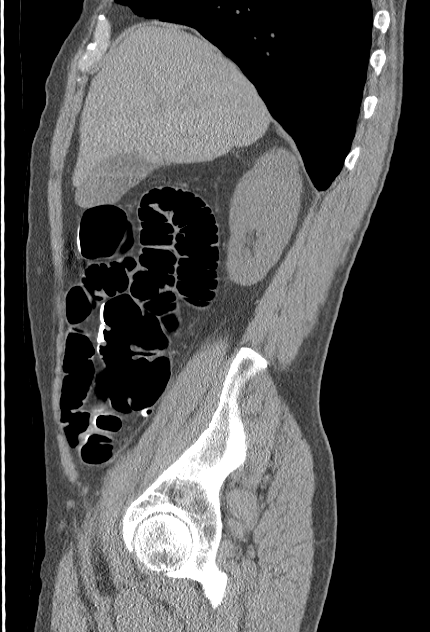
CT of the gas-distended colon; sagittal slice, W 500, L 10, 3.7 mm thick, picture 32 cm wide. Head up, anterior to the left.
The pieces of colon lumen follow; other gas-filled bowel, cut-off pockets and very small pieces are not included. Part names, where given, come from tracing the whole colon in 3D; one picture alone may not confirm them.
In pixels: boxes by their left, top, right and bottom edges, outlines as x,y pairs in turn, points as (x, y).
Patient prone (lying on the front): fluid settles along the anterior wall.
The plane lies 7 cm right of the midline. Colon lumen: 2 pieces.
1. Transverse colon: (l=77, t=206, r=125, b=257); 3.1 cm wide; filled with gas.
2. Cecum near the ascending colon: outline (122,296,138,307,142,318,146,315,155,318,165,339,161,346,129,342,126,347,130,356,126,348,127,355,122,357,133,361,142,358,147,365,163,357,168,363,168,378,157,397,150,405,134,409,134,400,127,394,124,398,128,410,117,408,111,396,100,389,108,370,102,347,108,342,97,340,101,306); 3.0 cm wide; 5% of it is fluid, contrast-tagged, about 810 HU, fluid at (l=97, t=307, r=112, b=341).